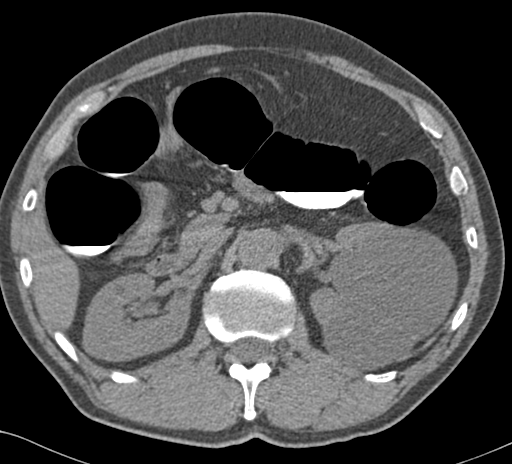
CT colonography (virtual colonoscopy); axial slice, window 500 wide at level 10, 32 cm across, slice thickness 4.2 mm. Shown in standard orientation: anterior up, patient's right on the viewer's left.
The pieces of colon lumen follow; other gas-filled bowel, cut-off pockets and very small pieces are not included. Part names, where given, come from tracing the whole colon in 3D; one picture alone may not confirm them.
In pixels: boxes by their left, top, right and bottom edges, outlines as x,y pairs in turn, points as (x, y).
Patient supine: fluid settles along the posterior wall.
Height: about 10 cm above the top of the iliac crests. The open lumen of the colon shows in 5 places.
1. Loop of colon, on the patient's right: (l=47, t=167, r=137, b=254); 4.4 cm wide; about 5% fluid, tagged (720 HU), up to 7 mm deep, fluid at (l=63, t=243, r=108, b=254).
2. Loop of colon, on the patient's right: (l=79, t=98, r=156, b=171); 4.0 cm wide; gas-filled, no fluid.
3. Loop of colon, near the midline: (l=174, t=79, r=270, b=168); 4.7 cm wide; gas only.
4. Loop of colon, on the patient's left: outline (274,134,300,142,300,153,312,144,353,154,355,165,349,188,357,188,362,166,368,173,361,193,351,195,337,206,306,207,255,181,245,170); 3.8 cm wide; 20% of it is fluid, tagged (880 HU), up to 12 mm deep, fluid at (l=278, t=188, r=361, b=207).
5. Loop of colon, on the patient's left: (l=365, t=161, r=434, b=222); 3.5 cm wide; gas only.